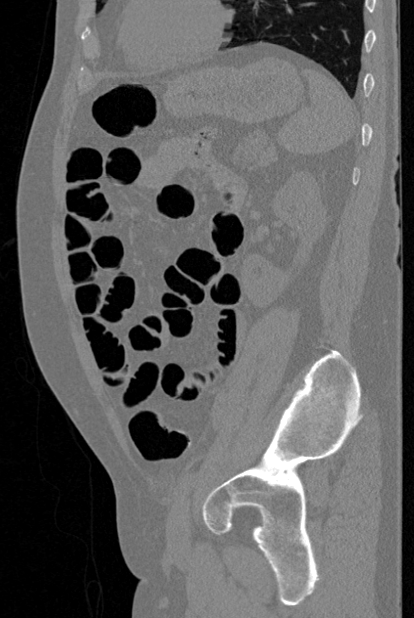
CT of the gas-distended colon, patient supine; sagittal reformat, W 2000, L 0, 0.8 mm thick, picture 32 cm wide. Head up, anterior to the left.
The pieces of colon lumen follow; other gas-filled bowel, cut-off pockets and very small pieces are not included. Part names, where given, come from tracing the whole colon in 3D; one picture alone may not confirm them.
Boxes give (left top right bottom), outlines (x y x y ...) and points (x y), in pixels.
The plane lies 6 cm left of the midline. Colon lumen: 2 pieces.
Transverse colon at (93 85 155 135): 3.3 cm wide, gas only. Sigmoid colon at outline (144 411 153 413 157 424 168 434 174 431 186 438 185 447 177 456 149 459 142 454 131 436 129 424 133 417): 2.5 cm wide, gas-filled, no fluid.